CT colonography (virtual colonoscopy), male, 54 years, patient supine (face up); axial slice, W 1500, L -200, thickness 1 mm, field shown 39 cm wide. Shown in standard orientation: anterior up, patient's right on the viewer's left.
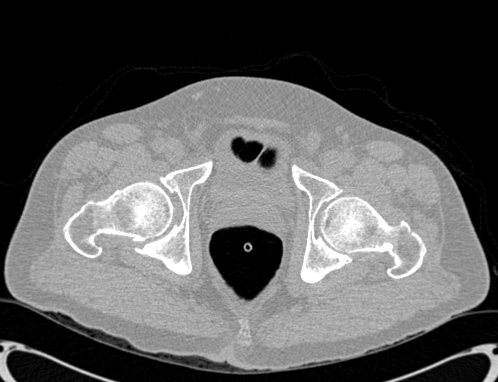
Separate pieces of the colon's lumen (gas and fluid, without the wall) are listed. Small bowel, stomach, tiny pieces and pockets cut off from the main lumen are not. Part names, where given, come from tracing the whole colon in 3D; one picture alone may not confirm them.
Positions are pixels; a box gives two corners and an outline is an SVG path.
Level: about 15 cm below the top of the iliac crests. Colon lumen: 3 pieces.
1. Rectum, near the midline: x1=210 y1=226 x2=282 y2=298; 4.7 cm wide; filled with gas.
2. Colonic loop, near the midline: outline M237 138H240L245 144L248 142H255L261 145L259 152L253 159L249 161L243 160L238 153H235L232 148V143Z; 1.4 cm wide; gas-filled, no fluid.
3. Colonic loop, near the midline: x1=261 y1=150 x2=274 y2=165; 0.9 cm wide; gas-filled, no fluid.